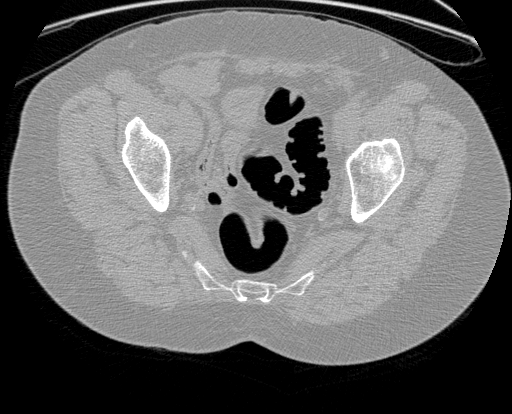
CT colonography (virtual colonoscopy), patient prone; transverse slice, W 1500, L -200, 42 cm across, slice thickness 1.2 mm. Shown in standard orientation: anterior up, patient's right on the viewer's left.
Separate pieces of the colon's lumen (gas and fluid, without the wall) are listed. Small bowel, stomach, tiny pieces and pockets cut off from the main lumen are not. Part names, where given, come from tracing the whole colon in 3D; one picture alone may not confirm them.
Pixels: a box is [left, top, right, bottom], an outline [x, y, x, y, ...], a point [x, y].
Height: about 12 cm below the iliac crests. 3 separate pieces of colon lumen.
| Part | Side | Place | Width | Content |
| --- | --- | --- | --- | --- |
| upper rectum or lowest sigmoid colon | near the midline | outline [231, 214, 237, 215, 243, 223, 253, 249, 260, 249, 265, 241, 266, 222, 277, 221, 283, 226, 287, 239, 277, 259, 268, 267, 248, 272, 230, 262, 221, 242, 220, 226, 225, 217] | 2.2 cm | filled with gas |
| sigmoid colon | on the patient's left | outline [316, 117, 321, 124, 317, 129, 322, 133, 316, 136, 322, 139, 318, 142, 324, 146, 316, 157, 326, 160, 327, 188, 319, 191, 320, 202, 304, 212, 293, 213, 286, 205, 281, 208, 273, 200, 260, 196, 243, 175, 242, 168, 249, 158, 273, 157, 281, 168, 273, 174, 273, 181, 277, 184, 286, 175, 293, 183, 289, 194, 295, 197, 298, 191, 303, 192, 306, 187, 299, 179, 306, 175, 293, 166, 297, 160, 289, 158, 286, 145, 295, 141, 289, 132, 296, 123] | 2.3 cm | gas only |
| sigmoid colon | near the midline | outline [282, 89, 288, 91, 288, 103, 290, 106, 292, 106, 299, 97, 302, 99, 303, 105, 300, 110, 290, 118, 278, 123, 271, 123, 266, 119, 265, 107, 273, 95] | 2.0 cm | gas only |